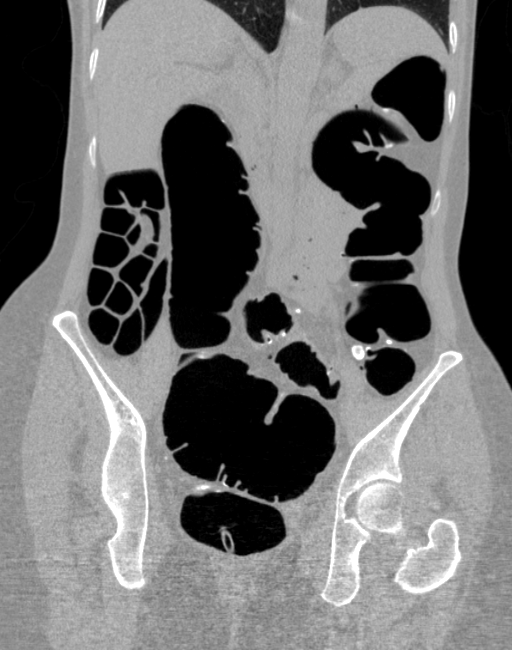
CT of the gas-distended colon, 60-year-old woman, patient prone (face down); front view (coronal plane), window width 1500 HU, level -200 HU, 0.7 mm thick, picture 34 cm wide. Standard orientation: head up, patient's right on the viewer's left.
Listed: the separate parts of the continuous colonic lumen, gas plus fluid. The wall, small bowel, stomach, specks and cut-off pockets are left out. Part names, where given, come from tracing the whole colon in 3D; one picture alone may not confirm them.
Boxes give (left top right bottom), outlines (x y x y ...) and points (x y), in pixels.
10 separate pieces of colon lumen.
Colonic loop, on the patient's right, at (162 105 259 347): 5.5 cm wide, no fluid. Colonic loop, across the midline, at (163 354 334 501): 6.0 cm wide, gas-filled, no fluid. Rectum, near the midline, at (181 492 284 554): 3.2 cm wide, gas only. Colonic loop, near the midline, at outline (271 293 278 296 279 301 285 308 286 314 290 316 290 326 286 331 287 328 283 327 276 332 270 331 267 328 261 328 259 333 262 341 256 340 248 332 246 305 255 300 257 303 262 302): 2.0 cm wide, no fluid. Colonic loop, on the patient's left, at outline (296 342 302 342 309 347 311 353 314 353 314 357 324 367 330 387 338 382 333 398 326 398 314 384 309 382 299 384 289 376 287 371 282 370 279 362 276 362 278 353): 2.1 cm wide, gas-filled, no fluid. Colonic loop, on the patient's left, at outline (350 111 365 111 379 117 402 136 395 140 379 132 382 145 375 145 363 128 368 144 350 141 358 153 377 152 376 162 381 157 397 160 428 184 428 205 417 215 421 240 409 254 399 250 366 255 346 252 351 233 366 229 363 218 382 205 377 200 358 207 338 189 327 185 313 167 313 147 328 123): 3.3 cm wide, filled with gas. Colonic loop, on the patient's left, at (346 284 429 343): 3.3 cm wide, no fluid. Colonic loop, on the patient's left, at (349 259 412 282): 1.3 cm wide, almost all gas. Colonic loop, on the patient's left, at (366 348 414 394): 2.5 cm wide, gas only. Colonic loop, on the patient's left, at outline (418 56 436 62 439 71 444 74 442 119 438 134 431 140 422 138 400 110 382 106 372 95 378 81 402 62): 3.7 cm wide, gas-filled, no fluid.